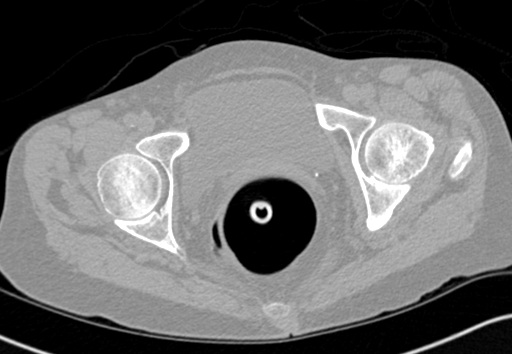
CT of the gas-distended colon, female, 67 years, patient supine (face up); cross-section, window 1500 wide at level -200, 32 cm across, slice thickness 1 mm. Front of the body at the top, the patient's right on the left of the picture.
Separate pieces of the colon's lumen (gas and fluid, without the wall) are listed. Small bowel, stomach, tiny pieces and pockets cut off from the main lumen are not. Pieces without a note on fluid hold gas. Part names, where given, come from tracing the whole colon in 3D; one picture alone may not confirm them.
Boxes give (left top right bottom), outlines (x y x y ...) and points (x y), in pixels.
Level: about 15 cm below the top of the iliac crests. The open lumen of the colon shows in one place.
1. Rectum, near the midline: (224 179 315 273) (less an island that is not lumen, at outline (264 197 271 203 273 207 273 216 266 224 260 225 254 223 250 219 248 215 248 207 254 199 262 199)); 3.0 cm wide; gas, with bright residue at its wall.